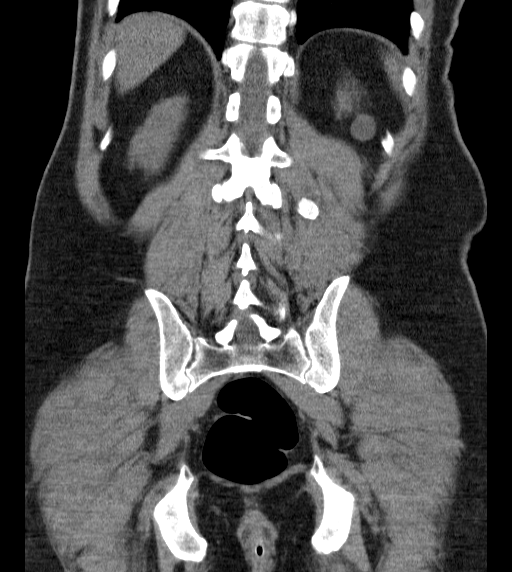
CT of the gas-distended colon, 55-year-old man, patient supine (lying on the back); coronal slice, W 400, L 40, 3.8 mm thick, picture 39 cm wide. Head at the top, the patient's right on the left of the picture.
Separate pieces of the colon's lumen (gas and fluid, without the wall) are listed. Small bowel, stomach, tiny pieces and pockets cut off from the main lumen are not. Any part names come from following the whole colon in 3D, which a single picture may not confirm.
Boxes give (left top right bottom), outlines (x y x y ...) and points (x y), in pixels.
One piece of colon lumen.
1. Rectum near the sigmoid colon, near the midline: (204 380 297 481); 4.4 cm wide; filled with gas.